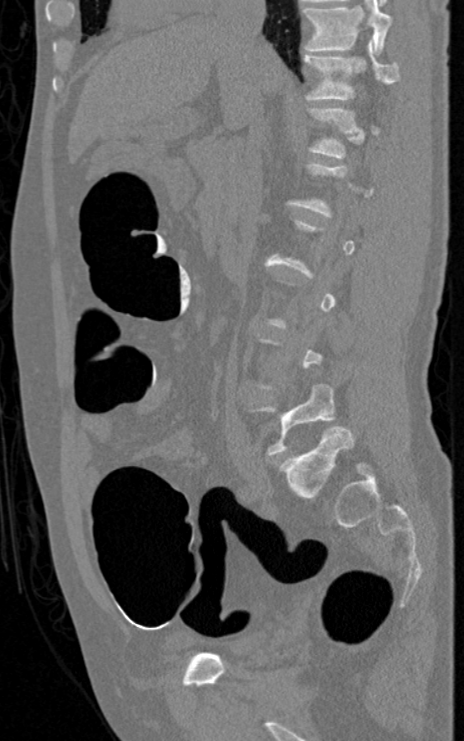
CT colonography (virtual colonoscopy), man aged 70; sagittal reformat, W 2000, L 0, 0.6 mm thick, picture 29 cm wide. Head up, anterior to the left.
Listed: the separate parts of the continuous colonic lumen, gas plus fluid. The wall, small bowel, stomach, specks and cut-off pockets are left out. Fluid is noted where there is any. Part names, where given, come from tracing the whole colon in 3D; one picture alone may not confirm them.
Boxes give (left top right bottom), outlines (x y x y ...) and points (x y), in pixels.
Patient supine (face up): fluid settles along the posterior wall.
The plane lies 3 cm right of the midline. The open lumen of the colon shows in 5 places.
1. Colon: (75 309 151 413); 3.1 cm wide; gas, with bright residue at its wall.
2. Colon: (80 172 190 320); 4.2 cm wide; fluid fills about 5%, tagged (680 HU), up to 8 mm deep, fluid at (154 232 165 253) and (178 266 190 314).
3. Colon: (92 466 195 627); 5.7 cm wide; gas-filled; some tagged residue lies along the wall.
4. Colon: outline (221 487 231 492 243 509 275 524 290 554 301 542 311 539 325 547 326 555 312 576 295 582 280 581 240 540 228 521 221 519 225 551 218 618 224 622 235 611 242 611 248 619 238 631 211 636 189 626 180 613 202 587 202 498 211 489); 2.1 cm wide.
5. Colon: (322 571 392 642); 3.9 cm wide.